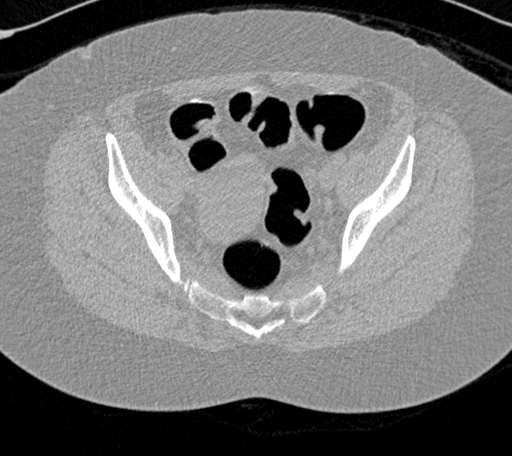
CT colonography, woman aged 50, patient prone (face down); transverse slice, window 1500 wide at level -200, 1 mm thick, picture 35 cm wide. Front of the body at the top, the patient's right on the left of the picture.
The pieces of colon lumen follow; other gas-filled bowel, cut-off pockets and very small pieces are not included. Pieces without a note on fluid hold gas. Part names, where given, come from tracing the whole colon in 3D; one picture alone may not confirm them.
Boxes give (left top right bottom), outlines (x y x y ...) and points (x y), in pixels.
Level: about 9 cm below the top of the iliac crests. The open lumen of the colon shows in 5 places.
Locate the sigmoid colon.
On the patient's right, outline (188 104 209 105 212 107 212 111 214 113 210 117 206 116 200 118 191 124 192 128 197 130 196 132 186 138 179 138 172 129 170 122 171 116 178 108), 1.5 cm wide, gas, with bright residue at its wall; on the patient's right, (189 139 225 170), 1.8 cm wide; near the midline, (265 168 310 244), 2.0 cm wide; on the patient's left, (297 95 363 149), 2.8 cm wide.
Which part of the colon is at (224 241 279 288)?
Rectosigmoid region, 2.8 cm wide.